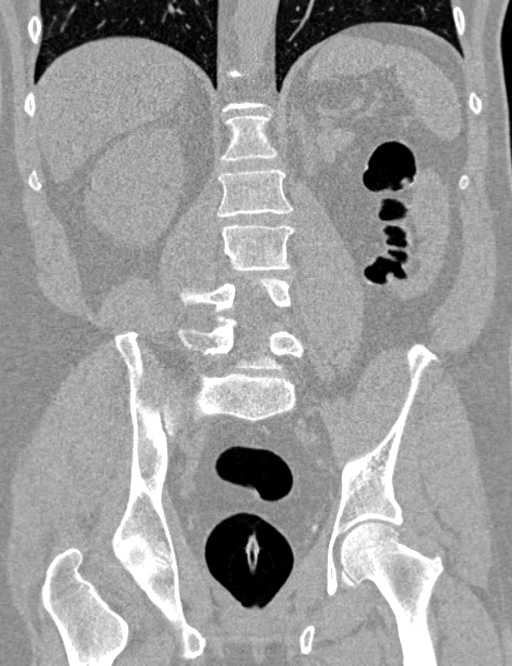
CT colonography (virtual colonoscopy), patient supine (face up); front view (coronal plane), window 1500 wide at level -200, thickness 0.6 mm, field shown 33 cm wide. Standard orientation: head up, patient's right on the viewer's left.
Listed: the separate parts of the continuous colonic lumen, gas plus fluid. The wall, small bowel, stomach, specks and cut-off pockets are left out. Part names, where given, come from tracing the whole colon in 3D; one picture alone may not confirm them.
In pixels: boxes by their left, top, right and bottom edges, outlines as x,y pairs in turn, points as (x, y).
The open lumen of the colon shows in 6 places.
| Part | Side | Place | Width | Content |
| --- | --- | --- | --- | --- |
| rectum | near the midline | (l=206, t=513, r=292, b=606) (less an island that is not lumen, at outline (253,530,256,531,259,545,262,547,258,555,256,570,252,575,248,570,246,555,242,547,246,544,247,536)) | 2.5 cm | filled with gas |
| rectosigmoid region | near the midline | (l=216, t=447, r=291, b=500) | 2.5 cm | no fluid |
| descending colon | on the patient's left | (l=364, t=141, r=414, b=189) | 2.5 cm | filled with gas |
| descending colon | on the patient's left | outline (389,250,391,252,401,252,405,254,405,258,401,259,399,263,400,268,404,273,404,277,395,276,392,271,388,271,384,275,383,282,375,282,366,276,365,269,371,267,378,258,388,259,391,262,397,262,398,259,390,253) | 1.1 cm | gas-filled, no fluid |
| descending colon | on the patient's left | (l=380, t=199, r=404, b=219) | 1.1 cm | filled with gas |
| descending colon | on the patient's left | (l=385, t=227, r=405, b=246) | 0.8 cm | filled with gas |